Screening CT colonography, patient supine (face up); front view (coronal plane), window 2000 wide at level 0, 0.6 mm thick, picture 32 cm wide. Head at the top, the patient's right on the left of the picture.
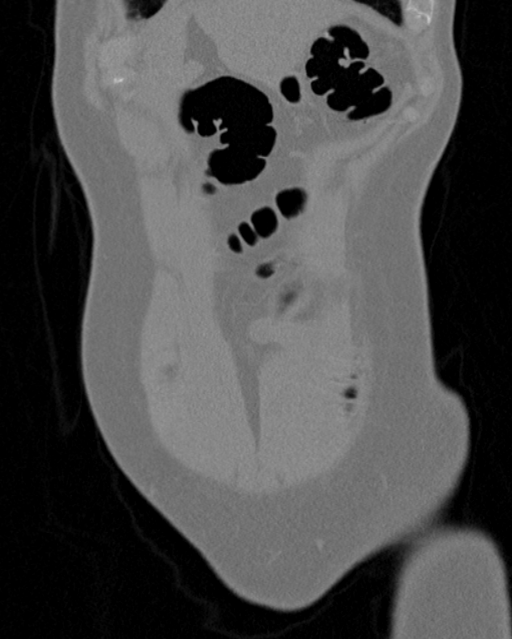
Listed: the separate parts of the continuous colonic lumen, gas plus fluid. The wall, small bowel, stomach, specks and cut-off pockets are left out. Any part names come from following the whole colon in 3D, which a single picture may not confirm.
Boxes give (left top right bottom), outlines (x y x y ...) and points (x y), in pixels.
5 separate pieces of colon lumen.
1. Transverse colon running into the hepatic flexure, near the midline: outline (222 77 251 85 264 94 271 107 271 119 265 124 275 133 270 151 256 156 264 161 262 169 240 183 224 183 211 174 212 153 230 144 221 142 221 135 228 130 220 128 221 117 211 120 215 132 208 135 198 132 199 122 192 116 192 130 181 119 185 94); 3.0 cm wide; gas-filled, no fluid.
2. Transverse colon, near the midline: (239 223 255 244); 0.7 cm wide; gas-filled, no fluid.
3. Transverse colon, near the midline: (252 208 275 236); 1.4 cm wide; no fluid.
4. Transverse colon, near the midline: (277 190 302 216); 1.4 cm wide; gas only.
5. Splenic flexure running into the transverse colon, on the patient's left: outline (335 27 350 29 367 47 365 58 352 58 349 48 344 46 344 56 339 56 337 63 346 69 353 62 362 62 357 71 359 75 369 69 376 71 382 82 371 92 382 88 390 92 389 105 384 110 362 118 350 118 355 105 337 110 328 104 328 96 335 91 333 87 322 93 313 90 312 82 319 77 317 74 308 76 306 69 307 62 314 56 312 47 319 38 333 42 335 37 330 31); 2.1 cm wide; gas only.